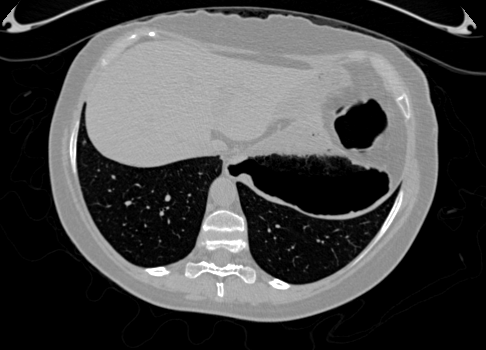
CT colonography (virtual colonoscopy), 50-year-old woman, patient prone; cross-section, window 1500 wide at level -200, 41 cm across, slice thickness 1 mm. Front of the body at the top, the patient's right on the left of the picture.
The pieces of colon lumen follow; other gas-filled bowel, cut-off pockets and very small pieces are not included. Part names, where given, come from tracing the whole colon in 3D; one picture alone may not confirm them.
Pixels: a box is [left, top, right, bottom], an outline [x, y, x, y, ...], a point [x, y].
Level: about 20 cm above the top of the iliac crests. The open lumen of the colon shows in one place.
1. Colonic loop, on the patient's left: [335, 99, 386, 147]; 3.1 cm wide; gas-filled, no fluid.
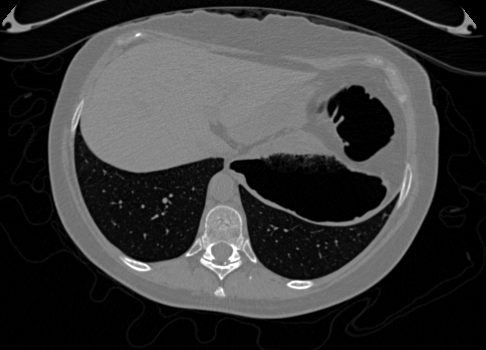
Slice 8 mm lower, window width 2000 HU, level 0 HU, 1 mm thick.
Colon lumen: one piece.
1. Colonic loop, on the patient's left: outline [351, 86, 360, 86, 370, 100, 377, 99, 393, 123, 393, 133, 389, 140, 362, 160, 352, 159, 345, 152, 345, 146, 350, 144, 337, 131, 345, 117, 341, 114, 334, 121, 339, 105, 330, 115, 328, 111, 330, 100]; 4.0 cm wide; filled with gas.
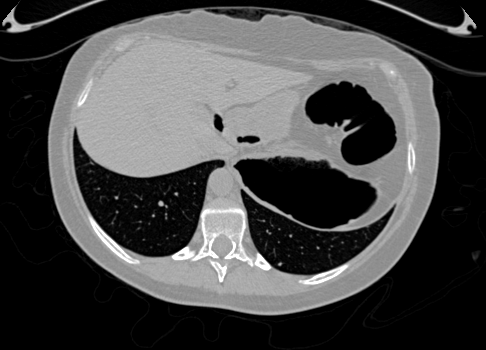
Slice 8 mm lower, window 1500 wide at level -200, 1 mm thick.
One piece of colon lumen.
1. Colonic loop, on the patient's left: outline [341, 82, 350, 83, 353, 88, 356, 85, 362, 87, 394, 126, 395, 141, 391, 149, 366, 163, 348, 162, 341, 150, 343, 140, 360, 129, 362, 123, 345, 130, 351, 118, 344, 118, 339, 125, 336, 121, 330, 125, 314, 122, 306, 112, 307, 101, 312, 95]; 3.1 cm wide; filled with gas.